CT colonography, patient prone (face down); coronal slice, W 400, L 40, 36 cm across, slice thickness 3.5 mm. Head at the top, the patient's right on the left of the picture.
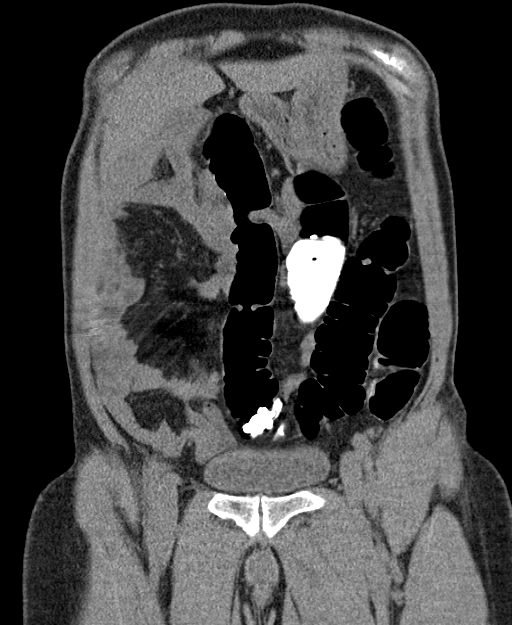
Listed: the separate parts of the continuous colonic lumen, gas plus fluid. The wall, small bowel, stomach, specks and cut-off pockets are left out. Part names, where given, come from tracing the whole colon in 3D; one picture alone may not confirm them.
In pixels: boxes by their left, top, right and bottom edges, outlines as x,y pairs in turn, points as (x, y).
Colon lumen: 10 pieces.
1. Transverse colon, near the midline: outline (223,116,237,118,250,134,269,202,250,207,244,218,267,225,275,249,270,300,253,302,249,310,272,312,270,335,258,338,270,350,255,355,265,363,253,370,268,371,267,379,276,381,270,401,281,408,272,426,255,436,243,434,247,414,236,415,225,387,227,322,244,305,230,298,240,252,232,238,238,227,234,206,206,149); 3.2 cm wide; 5% of it is fluid, contrast-tagged, about 1800 HU, fluid at (l=242, t=402, r=281, b=435).
2. Sigmoid colon, on the patient's left: (l=287, t=202, r=346, b=322); 3.7 cm wide; fluid fills about 75%, tagged (1520 HU), fluid at (l=287, t=227, r=345, b=318).
3. Sigmoid colon, on the patient's left: (l=298, t=174, r=341, b=202); 1.8 cm wide; gas-filled, no fluid.
4. Transverse colon, on the patient's left: outline (349,258,393,277,394,289,379,315,368,313,377,321,364,332,372,342,362,382,355,383,363,390,359,408,347,412,336,402,340,415,321,411,308,434,299,416,305,407,300,395,307,381,324,389,318,377,331,375,317,371,312,357,323,352,316,331,329,326,326,318,339,320,328,312,330,305,351,306,337,298,340,286,349,285,342,280); 3.2 cm wide; gas only.
5. Splenic flexure, on the patient's left: (l=343, t=100, r=384, b=148); 2.1 cm wide; gas only.
6. Transverse colon near the splenic flexure, on the patient's left: (l=360, t=148, r=388, b=167); 1.2 cm wide; filled with gas.
7. Transverse colon, on the patient's left: outline (377,231,400,241,406,248,406,256,404,260,395,265,392,269,374,260,366,252,365,248,368,239); 2.0 cm wide; no fluid.
8. Sigmoid-descending junction, on the patient's left: outline (406,372,413,373,417,378,411,388,411,392,392,415,382,418,371,409,370,403,376,395,378,385,391,376,401,375); 2.1 cm wide; gas-filled, no fluid.
9. Sigmoid colon, on the patient's left: (l=378, t=302, r=428, b=364); 3.0 cm wide; filled with gas.
10. Transverse colon, on the patient's left: (l=384, t=219, r=407, b=236); 0.9 cm wide; gas only.